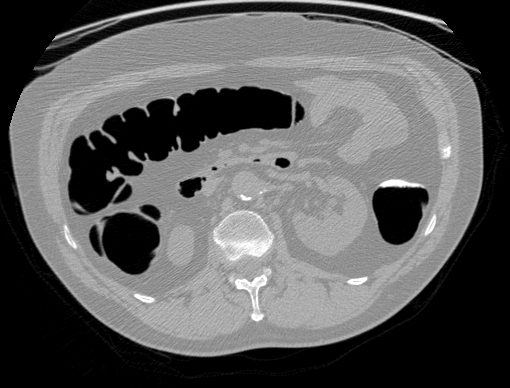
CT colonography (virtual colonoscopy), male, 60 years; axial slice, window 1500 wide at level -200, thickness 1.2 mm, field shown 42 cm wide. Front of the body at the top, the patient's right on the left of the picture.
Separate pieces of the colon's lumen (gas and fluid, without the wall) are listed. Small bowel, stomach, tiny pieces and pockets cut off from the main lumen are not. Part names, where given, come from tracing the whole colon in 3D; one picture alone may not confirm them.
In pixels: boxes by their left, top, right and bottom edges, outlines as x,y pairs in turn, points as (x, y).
The fluid lies against the anterior wall of the bowel, so the patient is prone.
Height: about 9 cm above the iliac crests. The open lumen of the colon shows in 7 places.
| Part | Side | Place | Width | Content |
| --- | --- | --- | --- | --- |
| transverse colon | on the patient's right | outline (242,87,290,97,289,126,204,134,189,151,177,134,177,148,171,145,159,160,145,151,143,160,129,149,127,157,142,168,137,174,124,174,115,165,105,170,108,182,123,179,106,205,89,211,70,198,69,160,77,138,95,150,90,134,98,131,116,144,103,129,113,116,125,122,123,113,137,108,148,118,151,102,168,99,175,117,183,94) | 3.6 cm | gas only |
| ascending colon | on the patient's right | (l=90, t=226, r=100, b=254) | 0.6 cm | gas only |
| ascending colon | on the patient's right | (l=103, t=213, r=158, b=273) | 4.1 cm | filled with gas |
| transverse colon near the hepatic flexure | on the patient's right | (l=114, t=185, r=130, b=202) | 0.7 cm | gas only |
| ascending colon | on the patient's right | (l=142, t=206, r=159, b=218) | 0.8 cm | filled with gas |
| transverse colon | on the patient's left | (l=295, t=103, r=303, b=121) | 0.6 cm | filled with gas |
| descending colon | on the patient's left | (l=373, t=180, r=427, b=243) | 3.9 cm | about 10% fluid, tagged (650 HU), up to 7 mm deep, fluid at (l=380, t=180, r=421, b=188) |